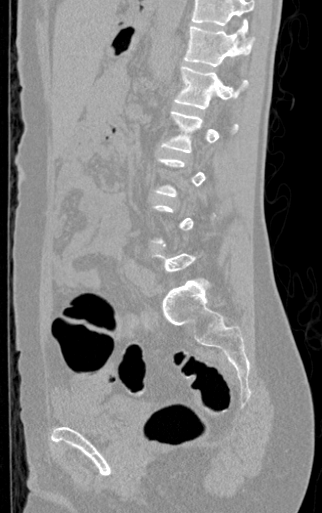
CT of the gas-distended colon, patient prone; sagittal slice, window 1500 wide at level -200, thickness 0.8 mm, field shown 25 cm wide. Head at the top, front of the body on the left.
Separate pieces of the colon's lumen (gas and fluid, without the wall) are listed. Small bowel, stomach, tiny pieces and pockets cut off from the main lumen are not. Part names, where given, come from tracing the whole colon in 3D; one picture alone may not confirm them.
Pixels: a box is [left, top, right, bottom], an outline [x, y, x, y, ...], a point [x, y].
The plane lies 2 cm left of the midline. The open lumen of the colon shows in 6 places.
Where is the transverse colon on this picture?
Outline [57, 318, 71, 326, 81, 325, 91, 332, 106, 335, 112, 339, 112, 349, 98, 369, 75, 371, 67, 364, 61, 345, 52, 332, 52, 325], 3.2 cm wide, no fluid; outline [85, 294, 92, 294, 104, 300, 111, 307, 114, 320, 114, 327, 112, 329, 97, 326, 83, 317, 73, 317, 64, 313, 66, 308, 73, 306, 71, 303, 74, 299], 2.1 cm wide, gas-filled, no fluid.
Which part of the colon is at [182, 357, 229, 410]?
Sigmoid colon, 2.1 cm wide, no fluid.
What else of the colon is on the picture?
Sigmoid colon, [119, 345, 144, 391], 2.0 cm wide, gas only.
Rectum, [144, 405, 203, 443], 2.8 cm wide, no fluid.
Sigmoid colon, [174, 352, 184, 364], 0.6 cm wide, filled with gas.